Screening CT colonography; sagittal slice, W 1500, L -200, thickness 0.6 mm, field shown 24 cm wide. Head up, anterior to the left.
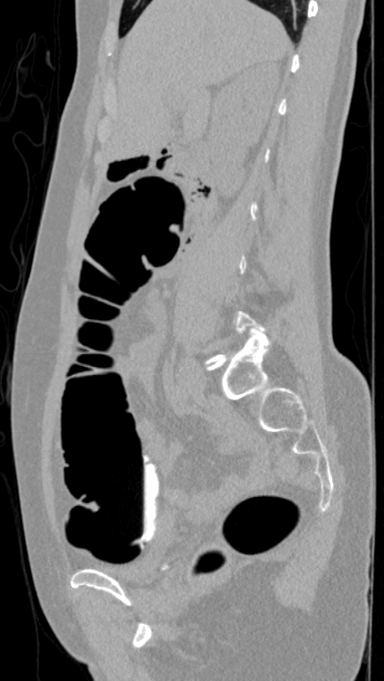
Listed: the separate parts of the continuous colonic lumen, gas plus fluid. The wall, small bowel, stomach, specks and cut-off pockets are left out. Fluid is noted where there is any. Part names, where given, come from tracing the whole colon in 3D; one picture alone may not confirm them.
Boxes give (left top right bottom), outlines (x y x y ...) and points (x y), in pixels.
The fluid lies against the back wall of the bowel, so the patient is supine.
The plane lies 4 cm right of the midline. Colon lumen: 7 pieces.
1. Loop of colon: (62 372 158 562); 4.6 cm wide; fluid fills about 10%, contrast-tagged, about 660 HU, up to 13 mm deep, fluid at (138 466 158 545).
2. Loop of colon: (78 322 112 349); 1.6 cm wide.
3. Loop of colon: (78 354 111 367); 0.8 cm wide.
4. Loop of colon: outline (150 176 175 185 183 201 181 227 172 222 167 228 178 237 173 256 165 264 155 266 142 253 140 260 150 275 122 304 81 290 84 261 107 278 117 280 85 247 100 206 118 189 129 187 135 191 137 180); 4.0 cm wide.
5. Loop of colon: (79 296 118 319); 1.2 cm wide.
6. Loop of colon: (196 553 223 571); 1.1 cm wide.
7. Loop of colon: (223 497 297 553); 3.3 cm wide.